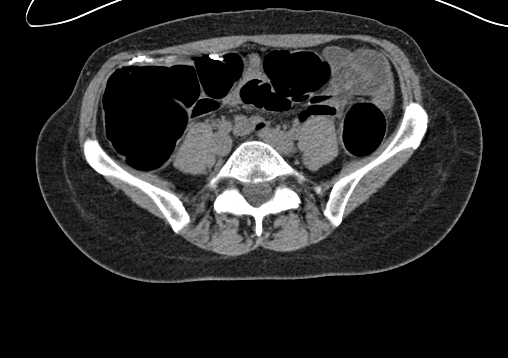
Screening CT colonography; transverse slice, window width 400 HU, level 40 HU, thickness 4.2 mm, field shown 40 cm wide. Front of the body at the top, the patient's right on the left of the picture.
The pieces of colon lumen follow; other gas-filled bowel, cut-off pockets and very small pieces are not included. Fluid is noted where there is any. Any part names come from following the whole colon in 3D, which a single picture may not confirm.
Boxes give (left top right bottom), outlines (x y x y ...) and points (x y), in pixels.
Patient prone (lying on the front): fluid settles along the anterior wall.
Height: about 2 cm below the iliac crests. The open lumen of the colon shows in 5 places.
Cecum near the ascending colon, on the patient's right, at (104 56 198 168): 5.1 cm wide, 5% of it is fluid, about 120 HU, up to 10 mm deep, fluid at (127 56 164 68). Transverse colon, on the patient's right, at outline (212 54 218 57 218 62 221 65 229 84 228 88 216 93 218 96 212 96 206 91 196 65 197 61 198 63 203 64 208 56): 1.9 cm wide, about 5% fluid, tagged bright, near 1600 HU, up to 6 mm deep, fluid at (208 54 218 61). Transverse colon, near the midline, at (227 55 240 74): 0.7 cm wide. Transverse colon, on the patient's left, at (265 52 320 95): 2.7 cm wide. Sigmoid-descending junction, on the patient's left, at (344 104 384 153): 3.1 cm wide.
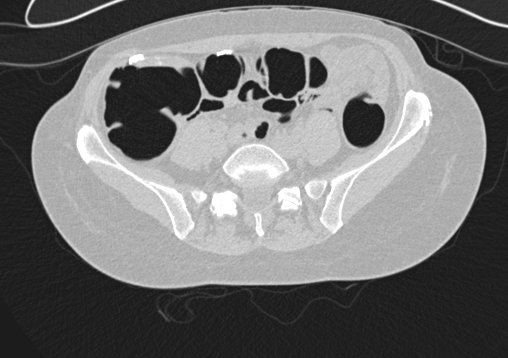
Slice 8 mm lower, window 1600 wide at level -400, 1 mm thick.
5 separate pieces of colon lumen.
Cecum near the ascending colon, on the patient's right, at (105 54 200 159): 4.2 cm wide, 5% of it is fluid, about 120 HU, up to 12 mm deep, fluid at (118 54 166 68). Transverse colon, on the patient's right, at (197 50 240 96): 2.7 cm wide, fluid fills about 5%, tagged (820 HU), up to 5 mm deep, fluid at (215 50 232 56). Transverse colon, near the midline, at (265 48 304 97): 2.8 cm wide. Transverse colon, on the patient's left, at (310 58 326 86): 1.3 cm wide. Sigmoid-descending junction, on the patient's left, at (343 97 383 146): 3.0 cm wide.
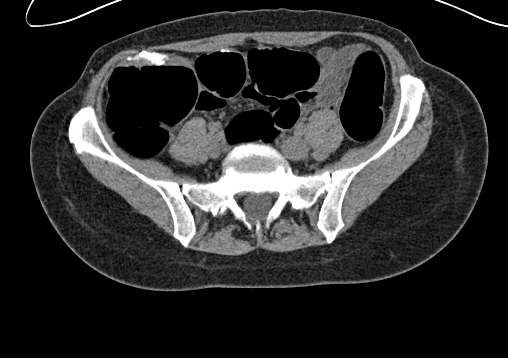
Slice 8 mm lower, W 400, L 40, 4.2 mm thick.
The open lumen of the colon shows in 7 places.
Cecum near the ascending colon, on the patient's right, at outline (111 100 142 114 153 123 130 125 114 129 109 124 107 114 108 105): 1.8 cm wide. Cecum, on the patient's right, at outline (143 50 177 57 192 73 195 96 186 112 176 120 166 119 154 108 130 103 109 90 116 69 131 68 136 74 145 69 142 65): 4.1 cm wide, fluid fills about 15%, tagged bright, near 210 HU, up to 15 mm deep, fluid at (142 50 185 68). Cecum-ascending junction, on the patient's right, at (115 129 167 154): 1.9 cm wide. Transverse colon, on the patient's right, at (196 50 244 94): 2.6 cm wide. Sigmoid colon, near the midline, at (227 111 270 140): 2.0 cm wide. Transverse colon, near the midline, at (249 49 318 96): 3.0 cm wide. Sigmoid-descending junction, on the patient's left, at (341 54 383 138): 2.9 cm wide.